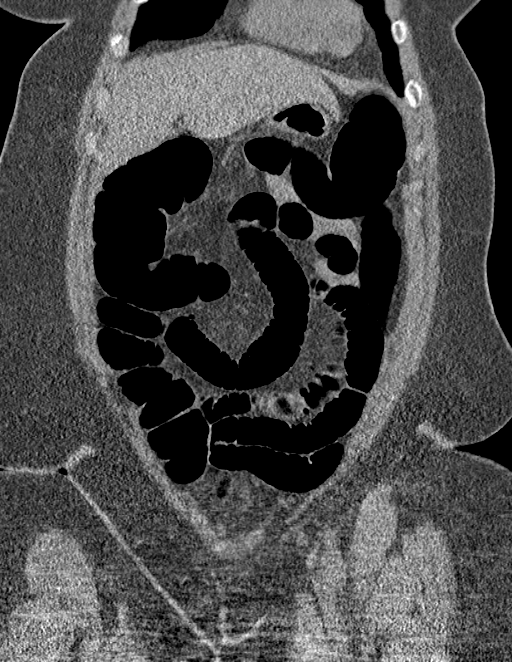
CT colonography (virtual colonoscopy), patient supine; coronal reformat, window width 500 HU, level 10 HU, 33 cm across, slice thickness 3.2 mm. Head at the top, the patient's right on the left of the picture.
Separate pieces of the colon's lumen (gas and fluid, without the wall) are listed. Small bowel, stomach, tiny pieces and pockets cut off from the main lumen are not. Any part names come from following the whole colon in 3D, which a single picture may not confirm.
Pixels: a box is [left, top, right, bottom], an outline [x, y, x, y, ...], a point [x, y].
The open lumen of the colon shows in 6 places.
1. Colon, on the patient's right: outline [181, 138, 203, 143, 210, 156, 210, 167, 202, 189, 192, 199, 181, 195, 180, 205, 170, 213, 162, 205, 156, 207, 164, 219, 163, 245, 159, 257, 145, 262, 144, 269, 152, 273, 163, 263, 171, 265, 175, 256, 181, 256, 193, 259, 196, 270, 200, 265, 218, 266, 226, 275, 227, 285, 214, 298, 201, 297, 198, 287, 194, 298, 179, 306, 147, 308, 109, 293, 98, 278, 96, 201, 107, 190, 106, 178, 114, 172, 162, 144]; 4.3 cm wide; gas only.
2. Colon, on the patient's right: outline [141, 369, 145, 371, 156, 369, 167, 374, 169, 383, 182, 381, 190, 389, 193, 400, 158, 424, 144, 425, 142, 416, 151, 399, 146, 398, 140, 403, 134, 401, 123, 390, 124, 383, 120, 382, 125, 374]; 2.0 cm wide; gas-filled, no fluid.
3. Colon, on the patient's right: outline [193, 411, 199, 413, 207, 428, 203, 445, 204, 461, 200, 473, 193, 479, 179, 480, 168, 466, 169, 462, 175, 461, 177, 457, 163, 458, 150, 440, 150, 435, 159, 427]; 2.5 cm wide; gas-filled, no fluid.
4. Colon, near the midline: [245, 138, 289, 171]; 2.0 cm wide; gas only.
5. Colon, on the patient's left: outline [370, 98, 384, 100, 399, 119, 404, 147, 393, 175, 394, 184, 382, 200, 360, 214, 318, 213, 296, 189, 294, 158, 303, 153, 314, 158, 325, 168, 325, 176, 331, 182, 331, 161, 339, 134, 347, 124, 355, 123, 352, 113]; 4.1 cm wide; gas-filled, no fluid.
6. Colon, on the patient's left: [361, 211, 398, 311]; 2.3 cm wide; filled with gas.